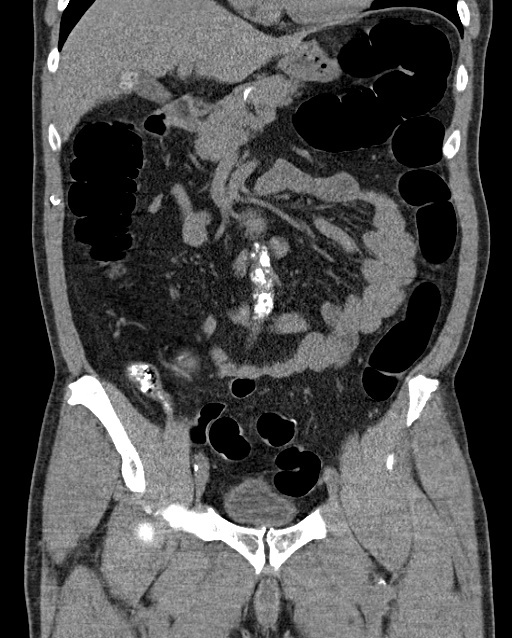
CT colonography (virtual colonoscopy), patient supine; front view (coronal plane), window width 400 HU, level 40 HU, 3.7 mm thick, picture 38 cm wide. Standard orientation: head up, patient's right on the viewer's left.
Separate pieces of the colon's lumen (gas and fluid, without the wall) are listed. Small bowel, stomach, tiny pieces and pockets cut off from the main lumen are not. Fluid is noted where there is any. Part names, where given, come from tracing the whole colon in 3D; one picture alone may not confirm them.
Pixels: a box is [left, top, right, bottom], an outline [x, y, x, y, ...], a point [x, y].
12 separate pieces of colon lumen.
Colon, on the patient's right, at [69, 124, 141, 259]: 3.1 cm wide. Colon, on the patient's right, at [173, 361, 193, 375]: 1.1 cm wide, fluid-filled, almost no gas, not tagged, about 40 HU. Colon, near the midline, at [210, 418, 247, 457]: 1.9 cm wide. Colon, near the midline, at [258, 414, 276, 434]: 0.9 cm wide. Colon, near the midline, at [271, 421, 292, 444]: 1.3 cm wide. Colon, on the patient's left, at [276, 449, 319, 495]: 1.5 cm wide. Colon, on the patient's left, at outline [397, 20, 443, 34, 450, 62, 440, 97, 422, 112, 406, 116, 399, 112, 400, 121, 381, 141, 336, 150, 315, 146, 296, 125, 298, 111, 305, 103, 330, 95, 341, 106, 349, 94, 362, 95, 365, 91, 378, 99, 374, 88, 380, 80, 393, 73, 410, 79, 416, 76, 417, 72, 404, 67, 399, 57, 394, 65, 369, 72, 353, 71, 344, 64, 343, 53, 349, 45, 365, 37, 372, 51, 372, 30]: 3.7 cm wide. Colon, on the patient's left, at [364, 369, 393, 399]: 1.8 cm wide. Colon, on the patient's left, at outline [429, 286, 436, 292, 437, 308, 427, 332, 426, 342, 419, 354, 405, 368, 397, 371, 374, 365, 372, 357, 379, 344, 396, 325, 409, 321, 413, 296, 420, 288]: 2.8 cm wide. Colon, on the patient's left, at [393, 117, 442, 165]: 3.4 cm wide. Colon, on the patient's left, at [401, 171, 449, 204]: 2.3 cm wide. Colon, on the patient's left, at [418, 203, 454, 260]: 2.6 cm wide.